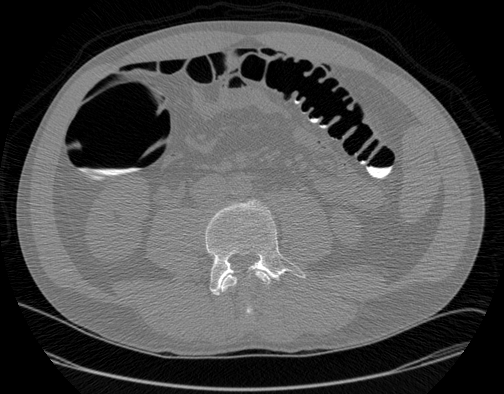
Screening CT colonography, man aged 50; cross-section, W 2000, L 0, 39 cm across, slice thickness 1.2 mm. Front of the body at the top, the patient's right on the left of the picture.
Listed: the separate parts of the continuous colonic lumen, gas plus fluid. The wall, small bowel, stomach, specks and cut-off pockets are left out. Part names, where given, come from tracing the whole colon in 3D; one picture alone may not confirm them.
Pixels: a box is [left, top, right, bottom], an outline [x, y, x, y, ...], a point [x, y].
The fluid lies against the back wall of the bowel, so the patient is supine.
The slice lies about 2 cm above the top of the iliac crests. Colon lumen: 6 pieces.
1. Colon, on the patient's right: [66, 83, 169, 178]; 5.8 cm wide; 5% of it is fluid, tagged (570 HU), up to 10 mm deep, fluid at [77, 166, 141, 178].
2. Colon, on the patient's right: [85, 75, 114, 97]; 0.4 cm wide; no fluid.
3. Colon, near the midline: [241, 55, 264, 80]; 1.7 cm wide; filled with gas.
4. Colon, on the patient's left: outline [289, 58, 310, 63, 304, 77, 321, 68, 324, 75, 317, 82, 334, 79, 337, 84, 330, 90, 342, 88, 347, 94, 341, 100, 352, 100, 345, 108, 359, 107, 360, 121, 371, 134, 352, 154, 343, 144, 357, 124, 340, 138, 331, 136, 328, 130, 340, 114, 320, 123, 322, 115, 309, 116, 313, 106, 302, 109, 306, 97, 297, 99, 297, 89, 285, 98, 283, 91, 267, 84, 269, 64]; 2.4 cm wide; gas-filled; some tagged residue lies along the wall.
5. Colon, on the patient's left: [358, 140, 377, 164]; 0.6 cm wide; almost all gas.
6. Colon, on the patient's left: [367, 147, 393, 178]; 1.7 cm wide; fluid fills about 45%, contrast-tagged, about 1100 HU, up to 12 mm deep, fluid at [367, 164, 391, 178].